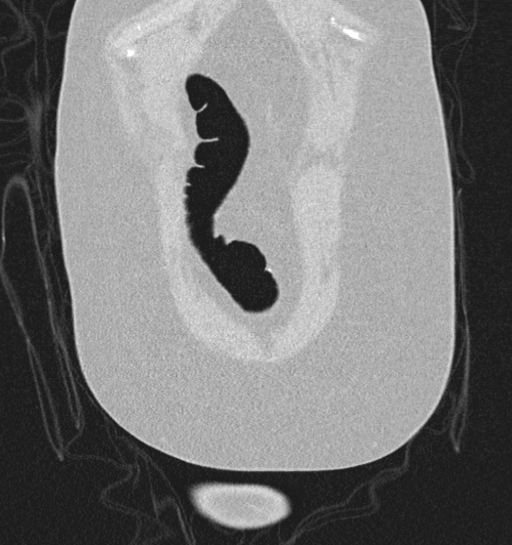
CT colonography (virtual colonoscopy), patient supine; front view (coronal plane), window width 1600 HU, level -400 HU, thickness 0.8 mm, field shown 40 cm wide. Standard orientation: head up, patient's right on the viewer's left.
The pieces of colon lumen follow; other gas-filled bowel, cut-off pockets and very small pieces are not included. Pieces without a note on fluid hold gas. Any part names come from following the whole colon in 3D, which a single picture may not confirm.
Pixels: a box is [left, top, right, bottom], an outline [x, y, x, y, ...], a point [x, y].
Colon lumen: one piece.
| Part | Side | Place | Width |
| --- | --- | --- | --- |
| transverse colon running into the hepatic flexure | near the midline | outline [194, 75, 210, 79, 223, 90, 246, 130, 246, 155, 212, 213, 211, 232, 214, 239, 220, 236, 227, 246, 233, 241, 243, 242, 253, 245, 263, 256, 263, 270, 274, 281, 276, 296, 262, 309, 245, 309, 232, 296, 191, 237, 186, 187, 192, 184, 187, 175, 194, 167, 205, 167, 196, 162, 197, 146, 219, 139, 203, 138, 198, 132, 197, 114, 208, 103, 197, 110, 193, 108, 186, 82] | 3.7 cm |